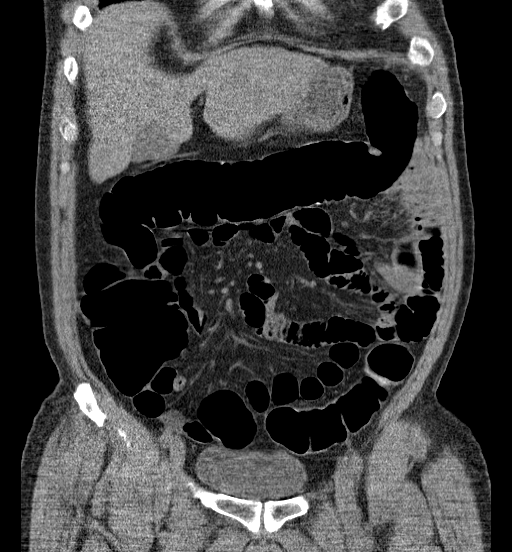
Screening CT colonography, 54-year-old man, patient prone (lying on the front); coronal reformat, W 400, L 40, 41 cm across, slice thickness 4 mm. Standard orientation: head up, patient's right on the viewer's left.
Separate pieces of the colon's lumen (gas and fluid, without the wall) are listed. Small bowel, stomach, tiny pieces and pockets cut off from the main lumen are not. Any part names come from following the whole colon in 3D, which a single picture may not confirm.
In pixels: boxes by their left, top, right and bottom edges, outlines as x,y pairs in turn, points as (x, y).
The open lumen of the colon shows in 9 places.
1. Cecum, on the patient's right: outline (128,281,140,285,163,283,167,289,153,293,175,295,175,299,165,299,161,304,177,306,174,309,186,323,184,346,174,356,163,359,146,382,130,394,111,378,102,350,95,342,97,331,113,325,94,325,94,319,82,308,85,297); 5.3 cm wide; gas only.
2. Cecum near the ascending colon, on the patient's right: outline (102,266,112,268,116,274,119,274,121,276,107,281,98,288,87,290,87,276,94,269); 1.4 cm wide; gas only.
3. Transverse colon, across the midline: outline (381,75,401,87,415,120,405,164,373,194,323,195,252,219,231,220,216,212,210,224,195,220,191,210,185,217,178,207,174,224,159,225,153,214,152,226,138,224,155,246,153,258,142,266,107,238,101,214,105,195,114,196,124,178,165,166,252,166,329,142,362,143,368,155,382,159,385,153,367,130,363,94); 4.4 cm wide; gas only.
4. Sigmoid colon, near the midline: (l=201, t=392, r=254, b=446); 3.3 cm wide; filled with gas.
5. Sigmoid colon, on the patient's left: (l=267, t=408, r=307, b=452); 2.7 cm wide; no fluid.
6. Sigmoid colon, on the patient's left: (l=311, t=405, r=345, b=449); 2.3 cm wide; no fluid.
7. Sigmoid colon, on the patient's left: outline (358,386,361,386,373,395,377,406,369,412,368,418,365,422,351,430,339,402); 2.3 cm wide; gas only.
8. Sigmoid colon, on the patient's left: (l=366, t=381, r=383, b=396); 0.5 cm wide; filled with gas.
9. Junction of the sigmoid and descending colon, on the patient's left: (l=369, t=346, r=411, b=380); 2.5 cm wide; gas only.